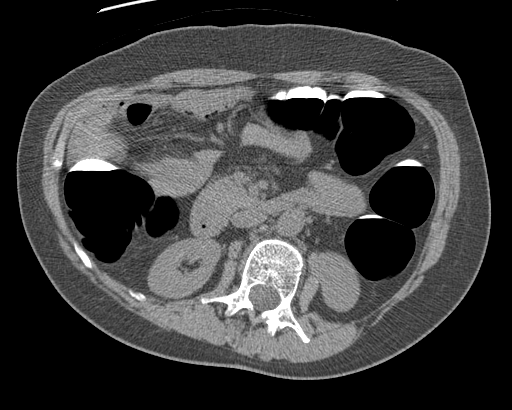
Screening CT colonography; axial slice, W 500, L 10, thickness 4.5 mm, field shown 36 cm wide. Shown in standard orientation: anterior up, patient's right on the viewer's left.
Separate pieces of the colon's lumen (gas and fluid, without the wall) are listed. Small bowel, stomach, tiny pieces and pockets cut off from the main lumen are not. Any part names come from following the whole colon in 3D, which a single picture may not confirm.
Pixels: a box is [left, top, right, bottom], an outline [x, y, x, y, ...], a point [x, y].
Patient prone (face down): fluid settles along the front wall.
Level: about 8 cm above the top of the iliac crests. 6 separate pieces of colon lumen.
| Part | Side | Place | Width | Content |
| --- | --- | --- | --- | --- |
| right colic (hepatic) flexure running into the ascending colon | on the patient's right | outline [89, 159, 103, 161, 141, 179, 152, 194, 143, 211, 137, 207, 140, 220, 133, 215, 132, 225, 124, 223, 124, 235, 130, 237, 112, 260, 102, 259, 85, 244, 91, 238, 77, 226, 74, 207, 66, 198, 65, 183, 70, 170] | 4.5 cm | about 10% fluid, tagged (1320 HU), up to 10 mm deep, fluid at [70, 159, 117, 172] |
| right colic (hepatic) flexure | on the patient's right | [148, 199, 176, 234] | 1.5 cm | no fluid |
| transverse colon | on the patient's left | [274, 88, 339, 127] | 2.5 cm | about 30% fluid, tagged (1030 HU), up to 11 mm deep, fluid at [276, 88, 339, 103] |
| transverse colon | on the patient's left | [338, 91, 413, 173] | 3.2 cm | about 5% fluid, contrast-tagged, about 1000 HU, up to 8 mm deep, fluid at [342, 91, 385, 101] |
| descending colon near the splenic flexure | on the patient's left | [346, 219, 413, 278] | 3.3 cm | gas, with bright residue at its wall |
| transverse colon | on the patient's left | [370, 161, 433, 226] | 3.8 cm | about 5% fluid, tagged (750 HU), up to 5 mm deep, fluid at [397, 161, 420, 167] |